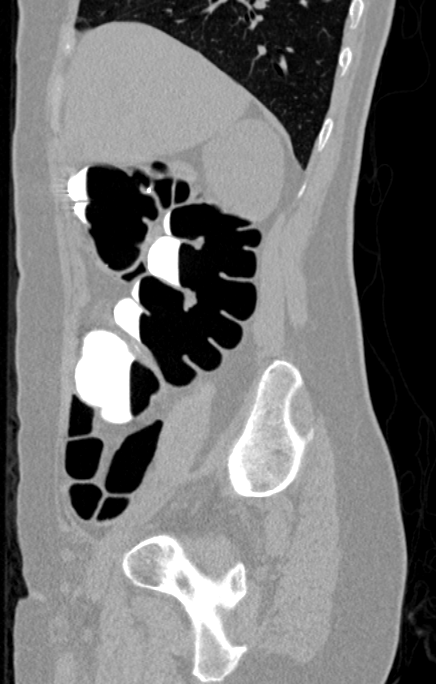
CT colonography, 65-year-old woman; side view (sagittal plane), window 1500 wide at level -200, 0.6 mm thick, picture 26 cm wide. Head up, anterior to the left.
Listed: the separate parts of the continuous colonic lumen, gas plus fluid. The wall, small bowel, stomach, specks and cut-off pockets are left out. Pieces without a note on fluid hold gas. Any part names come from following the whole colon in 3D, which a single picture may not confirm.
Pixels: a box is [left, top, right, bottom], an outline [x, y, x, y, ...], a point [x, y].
The fluid lies against the front wall of the bowel, so the patient is prone.
The plane lies 7 cm right of the midline. The open lumen of the colon shows in 5 places.
| Part | Place | Width | Content |
| --- | --- | --- | --- |
| transverse colon running into the hepatic flexure | outline [85, 167, 119, 169, 129, 177, 138, 171, 148, 177, 147, 186, 140, 182, 137, 187, 140, 194, 152, 199, 156, 216, 140, 218, 146, 231, 143, 239, 134, 244, 137, 256, 125, 268, 109, 267, 89, 231, 92, 224, 88, 220, 82, 222, 74, 211, 68, 180] | 3.5 cm | about 15% fluid, tagged bright, near 930 HU, up to 13 mm deep, fluid at [68, 168, 90, 222] |
| cecum | outline [92, 330, 116, 332, 124, 346, 133, 352, 134, 361, 156, 378, 158, 387, 149, 395, 146, 406, 126, 422, 104, 421, 96, 378, 82, 353, 84, 336] | 3.0 cm | about 80% fluid, contrast-tagged, about 840 HU, up to 32 mm deep, fluid at [82, 330, 135, 422] |
| ascending colon near the cecum | outline [202, 203, 249, 223, 236, 231, 259, 232, 257, 245, 241, 247, 254, 255, 252, 276, 217, 273, 223, 280, 252, 284, 255, 302, 243, 320, 218, 311, 240, 326, 240, 339, 224, 347, 206, 337, 220, 355, 213, 369, 182, 354, 194, 376, 177, 385, 165, 379, 147, 345, 117, 323, 114, 309, 132, 297, 144, 277, 181, 292, 185, 313, 198, 302, 190, 287, 149, 271, 148, 254, 166, 235, 168, 212] | 4.1 cm | about 15% fluid, tagged (930 HU), up to 20 mm deep, fluid at [148, 213, 182, 286] and [114, 281, 146, 339] |
| hepatic flexure | [155, 179, 171, 207] | 0.9 cm | gas |
| hepatic flexure | [175, 182, 188, 202] | 0.8 cm | gas |